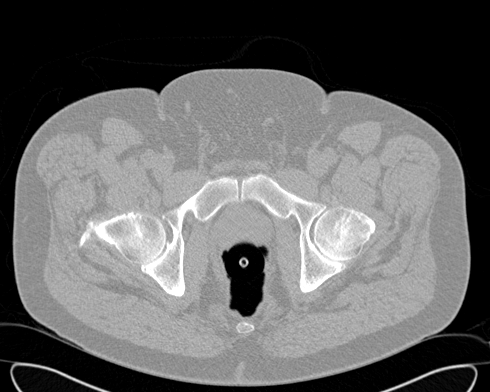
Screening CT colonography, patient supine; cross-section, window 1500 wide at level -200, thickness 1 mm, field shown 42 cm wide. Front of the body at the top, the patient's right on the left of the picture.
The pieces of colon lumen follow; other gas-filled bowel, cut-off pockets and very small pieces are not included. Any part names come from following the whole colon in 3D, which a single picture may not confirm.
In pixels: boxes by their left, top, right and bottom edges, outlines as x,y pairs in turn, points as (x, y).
Height: about 15 cm below the top of the iliac crests. Colon lumen: one piece.
Rectum, near the midline, at (l=222, t=244, r=266, b=315): 3.2 cm wide, no fluid.
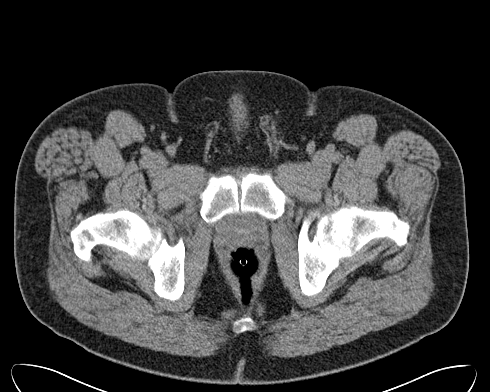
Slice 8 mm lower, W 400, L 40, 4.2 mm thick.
The open lumen of the colon shows in one place.
Rectum, near the midline, at (l=236, t=250, r=251, b=262): 0.6 cm wide, gas only.